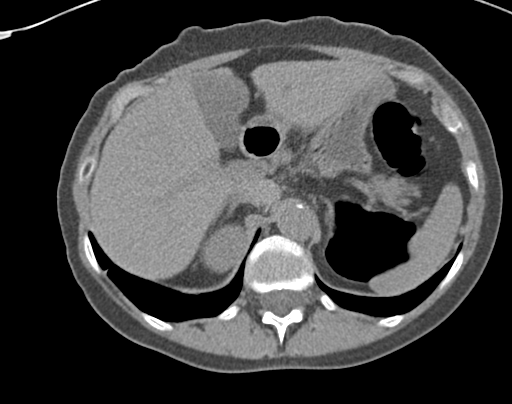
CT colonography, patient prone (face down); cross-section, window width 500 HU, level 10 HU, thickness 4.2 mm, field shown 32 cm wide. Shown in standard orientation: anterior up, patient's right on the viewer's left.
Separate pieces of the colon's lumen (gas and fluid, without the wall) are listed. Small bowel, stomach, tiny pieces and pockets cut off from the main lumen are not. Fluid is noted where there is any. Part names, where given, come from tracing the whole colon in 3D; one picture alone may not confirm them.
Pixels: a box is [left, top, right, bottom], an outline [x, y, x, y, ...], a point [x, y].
Height: about 12 cm above the top of the iliac crests. The open lumen of the colon shows in 2 places.
1. Left colic (splenic) flexure, on the patient's left: [374, 104, 418, 166]; 2.2 cm wide.
2. Left colic (splenic) flexure, on the patient's left: [401, 159, 421, 174]; 0.6 cm wide.
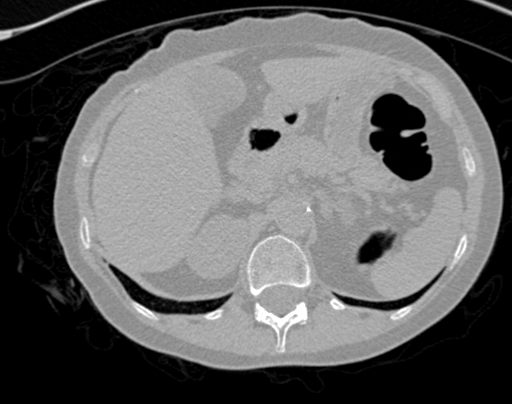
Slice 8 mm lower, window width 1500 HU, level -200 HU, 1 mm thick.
The open lumen of the colon shows in one place.
1. Left colic (splenic) flexure, on the patient's left: [370, 94, 430, 179]; 2.3 cm wide.
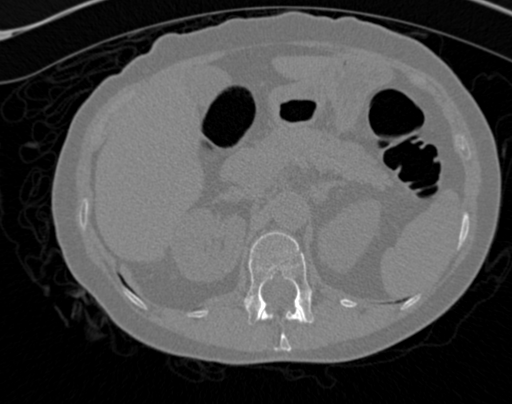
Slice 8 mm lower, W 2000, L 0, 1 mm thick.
Colon lumen: 3 pieces.
1. Transverse colon, on the patient's right: [203, 84, 254, 146]; 2.6 cm wide; a trace of fluid.
2. Left colic (splenic) flexure, on the patient's left: [369, 90, 423, 135]; 2.7 cm wide.
3. Left colic (splenic) flexure, on the patient's left: outline [412, 137, 415, 137, 409, 142, 411, 144, 421, 142, 418, 145, 420, 150, 427, 145, 435, 148, 436, 154, 432, 158, 432, 162, 439, 164, 439, 171, 437, 179, 431, 185, 412, 188, 410, 186, 414, 182, 412, 180, 404, 181, 399, 177, 402, 169, 401, 164, 393, 169, 384, 161, 384, 154, 387, 150]; 2.0 cm wide.